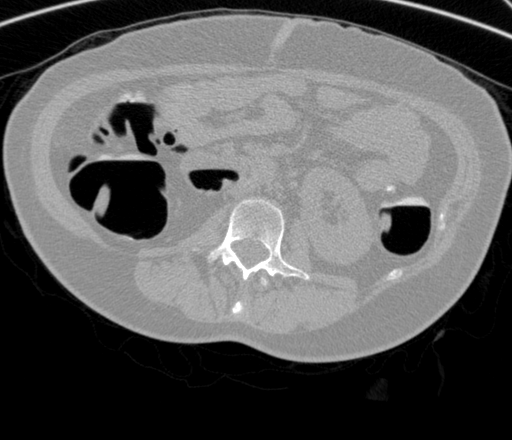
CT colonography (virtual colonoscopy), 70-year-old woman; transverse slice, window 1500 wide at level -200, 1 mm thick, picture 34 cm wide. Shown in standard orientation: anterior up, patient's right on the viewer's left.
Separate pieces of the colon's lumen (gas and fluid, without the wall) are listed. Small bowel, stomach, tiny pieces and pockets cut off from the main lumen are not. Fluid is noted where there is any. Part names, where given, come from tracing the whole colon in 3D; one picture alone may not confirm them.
Positions are pixels; a box gives two corners and an outline is an SVG path.
The fluid lies against the anterior wall of the bowel, so the patient is prone (face down).
The slice lies about 5 cm above the iliac crests. Colon lumen: 3 pieces.
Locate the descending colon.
On the patient's left, x1=382 y1=198 x2=429 y2=253, 2.5 cm wide, fluid fills about 15%, tagged (260 HU), up to 7 mm deep, fluid at x1=387 y1=198 x2=427 y2=207.
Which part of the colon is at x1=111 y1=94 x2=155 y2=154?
Transverse colon, 1.9 cm wide, 20% of it is fluid, about 140 HU, up to 8 mm deep, fluid at x1=117 y1=94 x2=152 y2=105.
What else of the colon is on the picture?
Ascending colon, on the patient's right, x1=70 y1=154 x2=166 y2=238, 3.6 cm wide, fluid fills about 5%, near 150 HU, up to 5 mm deep, fluid at x1=97 y1=154 x2=146 y2=161.